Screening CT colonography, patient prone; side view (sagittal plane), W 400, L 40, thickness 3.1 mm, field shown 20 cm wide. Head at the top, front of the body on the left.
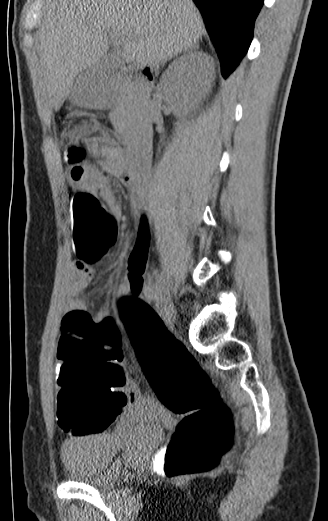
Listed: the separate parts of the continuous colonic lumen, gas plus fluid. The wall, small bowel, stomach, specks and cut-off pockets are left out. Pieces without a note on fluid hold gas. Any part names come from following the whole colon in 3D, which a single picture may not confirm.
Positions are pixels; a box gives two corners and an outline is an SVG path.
The plane lies 3 cm right of the midline. The open lumen of the colon shows in 3 places.
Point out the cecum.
x1=55 y1=311 x2=125 y2=433, 3.3 cm wide, a little fluid, tagged bright, near 360 HU, up to 5 mm deep, fluid at x1=55 y1=365 x2=62 y2=380.
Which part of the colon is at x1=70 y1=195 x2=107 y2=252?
Transverse colon, 2.0 cm wide, a trace of fluid.
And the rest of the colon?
Rectum near the sigmoid colon, outline M130 300L150 310L165 331L181 344L215 393L216 405L228 413L227 446L208 468L166 473L167 449L179 426L186 417L210 406L177 411L158 395L123 316L124 302Z, 3.0 cm wide, gas, with bright residue at its wall.